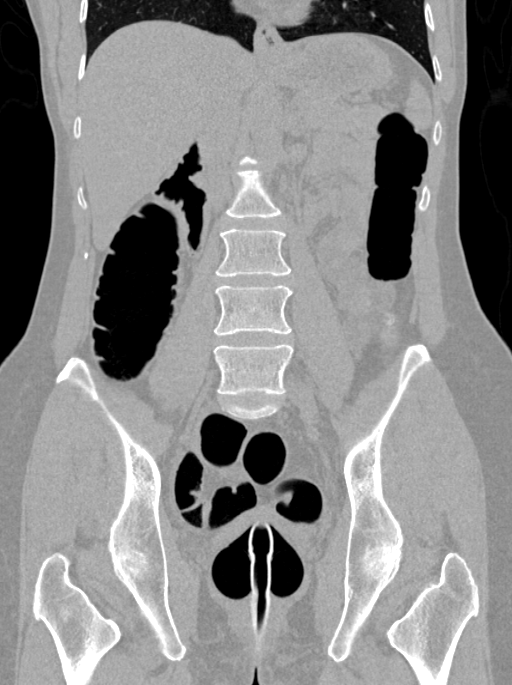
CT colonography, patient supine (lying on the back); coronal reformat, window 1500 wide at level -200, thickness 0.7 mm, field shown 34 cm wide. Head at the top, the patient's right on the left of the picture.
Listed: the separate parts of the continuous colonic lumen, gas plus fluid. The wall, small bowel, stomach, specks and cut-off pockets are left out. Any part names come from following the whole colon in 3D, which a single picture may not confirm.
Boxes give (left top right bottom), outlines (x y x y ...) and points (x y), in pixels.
Colon lumen: 7 pieces.
1. Ascending colon, on the patient's right: (93 205 177 379); 4.7 cm wide; no fluid.
2. Sigmoid colon, near the midline: (201 414 246 464); 2.6 cm wide; no fluid.
3. Rectum, near the midline: (212 527 250 598); 2.5 cm wide; gas-filled; some tagged residue lies along the wall.
4. Sigmoid colon, near the midline: (244 432 284 483); 2.7 cm wide; filled with gas.
5. Rectum, near the midline: (271 527 302 595); 2.1 cm wide; gas-filled; some tagged residue lies along the wall.
6. Sigmoid colon, on the patient's left: (277 481 321 521); 2.0 cm wide; no fluid.
7. Descending colon, on the patient's left: (367 114 427 279); 3.4 cm wide; gas only.